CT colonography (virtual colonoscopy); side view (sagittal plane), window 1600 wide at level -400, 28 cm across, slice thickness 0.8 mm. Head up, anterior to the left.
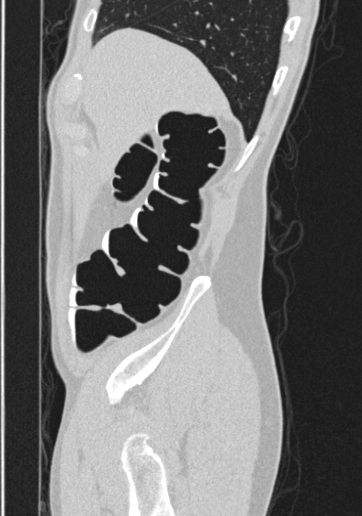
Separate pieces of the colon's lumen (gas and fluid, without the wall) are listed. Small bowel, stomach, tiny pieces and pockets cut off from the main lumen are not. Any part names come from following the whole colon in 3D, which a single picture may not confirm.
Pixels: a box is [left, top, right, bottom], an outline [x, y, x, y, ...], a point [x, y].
Patient prone: fluid settles along the anterior wall.
The plane lies 11 cm right of the midline. Colon lumen: 3 pieces.
1. Cecum: outline [70, 308, 90, 311, 107, 309, 128, 318, 135, 328, 122, 336, 108, 334, 98, 345, 84, 351, 72, 341, 68, 319]; 2.8 cm wide; 10% of it is fluid, contrast-tagged, about 520 HU, up to 7 mm deep, fluid at [68, 308, 76, 343].
2. Stretch from the right colic (hepatic) flexure to the cecum: outline [171, 112, 213, 118, 216, 125, 207, 132, 218, 129, 224, 138, 217, 146, 224, 149, 221, 163, 206, 164, 215, 171, 197, 189, 199, 219, 189, 223, 197, 230, 196, 241, 190, 249, 176, 246, 187, 256, 186, 267, 178, 273, 157, 265, 179, 278, 177, 295, 158, 303, 158, 313, 145, 321, 119, 301, 71, 305, 73, 273, 94, 252, 102, 251, 119, 276, 126, 273, 104, 250, 107, 232, 128, 224, 140, 240, 149, 241, 131, 220, 143, 206, 154, 210, 148, 202, 153, 190, 180, 205, 189, 201, 159, 186, 160, 175, 169, 175, 159, 168, 161, 161, 170, 162, 163, 143, 170, 134, 161, 135, 158, 126]; 3.6 cm wide; under 5% fluid, tagged bright, near 550 HU, up to 9 mm deep, fluid at [131, 208, 143, 225], [103, 234, 109, 252] and [69, 272, 79, 305].
3. Transverse colon near the right colic (hepatic) flexure: outline [134, 144, 139, 144, 153, 153, 156, 156, 156, 162, 145, 183, 136, 194, 128, 200, 120, 200, 114, 194, 121, 191, 113, 184, 114, 178, 121, 178, 115, 172, 115, 169, 122, 157, 131, 152, 130, 148]; 2.4 cm wide; gas-filled, no fluid.